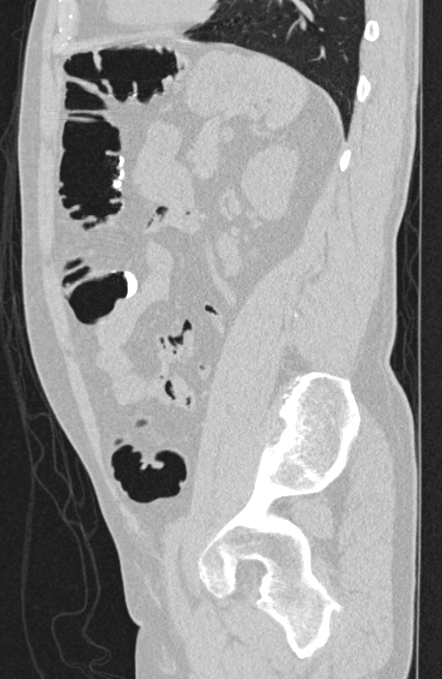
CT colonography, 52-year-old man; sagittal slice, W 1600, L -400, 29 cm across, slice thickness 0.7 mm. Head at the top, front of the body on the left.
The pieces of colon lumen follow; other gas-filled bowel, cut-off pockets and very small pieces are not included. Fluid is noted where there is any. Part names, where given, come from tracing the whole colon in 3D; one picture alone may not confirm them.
In pixels: boxes by their left, top, right and bottom edges, outlines as x,y pairs in turn, points as (x, y).
Position: supine (lying on the back), as the fluid layers on the posterior side.
The plane lies 5 cm left of the midline. The open lumen of the colon shows in 6 places.
| Part | Place | Width | Content |
| --- | --- | --- | --- |
| transverse colon | (l=59, t=113, r=124, b=219) | 3.6 cm | fluid fills about 5%, contrast-tagged, about 570 HU, fluid at (l=111, t=157, r=124, b=188) |
| transverse colon | (l=63, t=267, r=88, b=284) | 0.5 cm | gas |
| transverse colon | outline (104,49,153,49,159,54,165,49,174,55,177,70,162,77,162,90,153,89,146,100,138,98,138,84,134,80,131,92,120,100,107,78,99,79,106,89,103,92,96,83,70,75,64,68,71,56,90,52,95,69,100,72,102,56,99,52) | 2.4 cm | gas |
| transverse colon | (l=65, t=82, r=104, b=108) | 1.4 cm | gas |
| transverse colon | outline (121,272,131,273,136,280,136,289,132,295,117,297,113,307,92,322,81,321,69,302,75,288,84,282,99,281,111,274) | 2.4 cm | fluid fills about 10%, tagged bright, near 1050 HU, up to 9 mm deep, fluid at (l=123, t=273, r=136, b=296) |
| sigmoid colon | (l=112, t=446, r=185, b=501) | 2.1 cm | gas |